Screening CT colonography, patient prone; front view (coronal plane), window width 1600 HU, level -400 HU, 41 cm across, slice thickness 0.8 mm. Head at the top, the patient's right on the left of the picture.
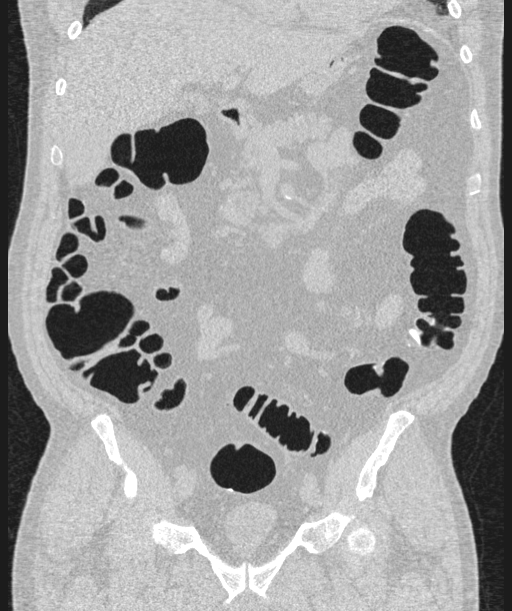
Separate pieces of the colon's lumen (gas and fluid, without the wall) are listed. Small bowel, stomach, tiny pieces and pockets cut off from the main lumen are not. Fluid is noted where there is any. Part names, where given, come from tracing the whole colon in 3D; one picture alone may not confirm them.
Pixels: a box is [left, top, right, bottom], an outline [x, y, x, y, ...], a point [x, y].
14 separate pieces of colon lumen.
1. Ascending colon near the cecum, on the patient's right: [46, 292, 132, 357]; 3.7 cm wide.
2. Cecum, on the patient's right: outline [133, 349, 139, 354, 136, 364, 140, 366, 146, 360, 149, 369, 156, 372, 152, 381, 147, 379, 136, 386, 137, 398, 134, 401, 121, 400, 109, 391, 91, 384, 93, 371, 84, 375, 85, 371, 102, 359]; 3.3 cm wide.
3. Transverse colon running into the right colic (hepatic) flexure, on the patient's right: [111, 119, 207, 188]; 4.2 cm wide.
4. Sigmoid colon, near the midline: [211, 444, 274, 492]; 3.5 cm wide.
5. Sigmoid colon, near the midline: outline [243, 387, 250, 387, 253, 389, 253, 392, 242, 408, 238, 409, 234, 404, 234, 398, 237, 392]; 1.1 cm wide.
6. Sigmoid colon, near the midline: [249, 395, 266, 417]; 0.5 cm wide.
7. Sigmoid colon, near the midline: outline [273, 400, 276, 401, 276, 407, 285, 405, 288, 408, 286, 412, 288, 417, 293, 412, 297, 419, 301, 416, 308, 422, 308, 430, 312, 435, 305, 449, 290, 449, 286, 443, 280, 441, 280, 434, 273, 436, 265, 425, 260, 425, 260, 417]; 2.2 cm wide.
8. Sigmoid colon, on the patient's left: [312, 433, 329, 455]; 0.9 cm wide.
9. Sigmoid-descending junction, on the patient's left: outline [391, 358, 398, 358, 407, 364, 400, 386, 392, 394, 385, 395, 379, 386, 367, 389, 361, 393, 352, 392, 345, 384, 348, 371, 353, 367, 365, 364, 371, 364, 374, 372, 381, 377, 385, 370, 386, 361]; 2.1 cm wide.
10. Transverse colon, on the patient's left: [354, 132, 381, 158]; 1.6 cm wide.
11. Transverse colon near the splenic flexure, on the patient's left: [360, 105, 399, 138]; 2.1 cm wide.
12. Splenic flexure running into the transverse colon, on the patient's left: outline [374, 68, 383, 74, 404, 80, 410, 85, 424, 84, 426, 88, 416, 91, 415, 94, 419, 97, 419, 100, 406, 107, 380, 103, 373, 100, 368, 95, 366, 89, 367, 82, 371, 77, 370, 71]; 2.3 cm wide.
13. Splenic flexure, on the patient's left: [375, 27, 437, 79]; 3.4 cm wide.
14. Descending colon, on the patient's left: [403, 210, 465, 348]; 3.5 cm wide; under 5% fluid, contrast-tagged, about 640 HU, fluid at [410, 328, 423, 342].